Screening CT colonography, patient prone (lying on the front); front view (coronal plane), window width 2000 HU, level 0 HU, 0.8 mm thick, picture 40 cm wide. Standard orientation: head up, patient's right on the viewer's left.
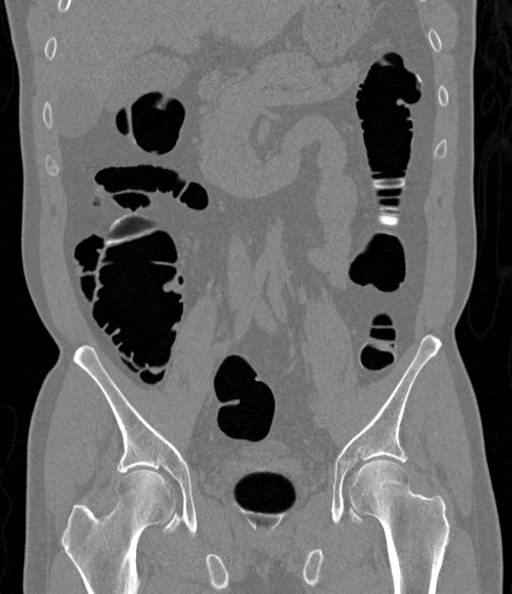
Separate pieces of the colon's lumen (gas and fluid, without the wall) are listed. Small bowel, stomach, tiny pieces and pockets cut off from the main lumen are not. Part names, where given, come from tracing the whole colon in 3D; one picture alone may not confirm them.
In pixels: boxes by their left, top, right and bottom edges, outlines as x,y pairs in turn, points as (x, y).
The open lumen of the colon shows in 13 places.
| Part | Side | Place | Width | Content |
| --- | --- | --- | --- | --- |
| cecum | on the patient's right | (l=93, t=231, r=182, b=367) | 4.9 cm | filled with gas |
| upper cecum or lowest ascending colon | on the patient's right | outline (129,215,142,216,146,218,153,225,153,228,146,230,140,235,116,242,108,242,112,237,112,228,115,222) | 1.7 cm | both gas and fluid |
| transverse colon near the hepatic flexure | on the patient's right | (l=116, t=110, r=127, b=133) | 0.8 cm | gas only |
| transverse colon near the hepatic flexure | on the patient's right | (l=132, t=93, r=184, b=154) | 3.2 cm | filled with gas |
| sigmoid colon | near the midline | (l=214, t=355, r=274, b=440) | 3.1 cm | gas only |
| rectum | near the midline | (l=235, t=473, r=294, b=512) | 3.0 cm | gas-filled; some tagged residue lies along the wall |
| transverse colon | on the patient's left | (l=350, t=231, r=404, b=291) | 3.3 cm | under 5% fluid, fluid at (l=383, t=231, r=393, b=234) |
| left colic (splenic) flexure running into the transverse colon | on the patient's left | (l=356, t=53, r=420, b=177) | 3.6 cm | gas-filled; some tagged residue lies along the wall |
| sigmoid-descending junction | on the patient's left | (l=361, t=346, r=392, b=369) | 1.6 cm | gas-filled, no fluid |
| sigmoid-descending junction | on the patient's left | (l=371, t=329, r=394, b=339) | 0.9 cm | gas only |
| sigmoid-descending junction | on the patient's left | (l=373, t=314, r=391, b=325) | 0.8 cm | filled with gas |
| transverse colon | on the patient's left | (l=378, t=189, r=400, b=196) | 0.6 cm | gas-filled; some tagged residue lies along the wall |
| transverse colon | on the patient's left | (l=380, t=199, r=397, b=205) | 0.5 cm | gas, with bright residue at its wall |